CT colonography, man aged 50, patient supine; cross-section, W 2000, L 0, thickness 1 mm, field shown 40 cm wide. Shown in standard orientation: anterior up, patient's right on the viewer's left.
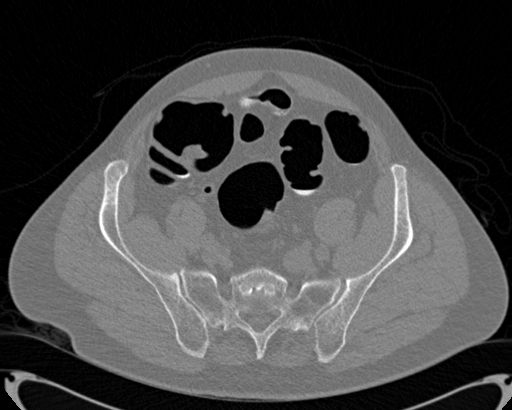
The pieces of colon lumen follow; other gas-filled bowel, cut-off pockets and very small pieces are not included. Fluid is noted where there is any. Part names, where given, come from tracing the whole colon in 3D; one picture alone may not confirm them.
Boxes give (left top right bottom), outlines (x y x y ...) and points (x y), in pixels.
The slice lies about 6 cm below the top of the iliac crests. 6 separate pieces of colon lumen.
1. Cecum-ascending junction, on the patient's right: outline (152 147 162 154 164 157 180 165 186 172 176 173 154 160 150 155 150 148); 0.7 cm wide; gas-filled; some tagged residue lies along the wall.
2. Cecum-ascending junction, on the patient's right: (151 170 172 183); 0.7 cm wide.
3. Cecum, on the patient's right: (154 102 232 170); 3.3 cm wide.
4. Sigmoid colon, near the midline: (218 162 283 227); 3.8 cm wide.
5. Sigmoid colon, on the patient's left: (280 120 322 195); 2.4 cm wide; 5% of it is fluid, contrast-tagged, about 690 HU, up to 6 mm deep, fluid at (294 188 315 195).
6. Sigmoid colon, on the patient's left: (325 111 368 162); 2.6 cm wide.